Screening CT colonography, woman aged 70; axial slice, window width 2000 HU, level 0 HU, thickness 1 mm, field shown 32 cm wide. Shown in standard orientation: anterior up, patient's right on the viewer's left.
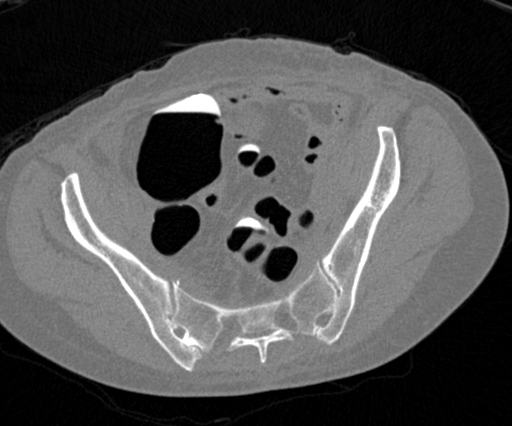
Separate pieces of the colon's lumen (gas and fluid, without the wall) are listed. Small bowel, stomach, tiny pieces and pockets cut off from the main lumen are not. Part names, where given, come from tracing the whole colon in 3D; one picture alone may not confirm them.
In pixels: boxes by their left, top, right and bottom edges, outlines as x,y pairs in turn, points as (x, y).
The fluid lies against the anterior wall of the bowel, so the patient is prone (face down).
Height: about 7 cm below the top of the iliac crests. The open lumen of the colon shows in 7 places.
1. Colonic loop, on the patient's right: (l=137, t=93, r=221, b=200); 4.8 cm wide; fluid fills about 15%, tagged bright, near 1070 HU, up to 15 mm deep, fluid at (l=154, t=93, r=219, b=116).
2. Colonic loop, on the patient's right: (l=152, t=206, r=199, b=254); 2.5 cm wide; filled with gas.
3. Colonic loop, near the midline: outline (244,218,252,218,260,223,263,227,252,227,250,233,239,248,233,250,229,247,228,240,231,237,233,231,236,229,236,224,241,219); 1.0 cm wide; about 40% fluid, contrast-tagged, about 1280 HU, up to 8 mm deep, fluid at (l=236, t=218, r=263, b=229).
4. Colonic loop, near the midline: (l=239, t=144, r=259, b=165); 1.1 cm wide; 45% of it is fluid, tagged (1010 HU), up to 6 mm deep, fluid at (l=239, t=144, r=259, b=153).
5. Colonic loop, near the midline: (l=246, t=245, r=263, b=260); 0.6 cm wide; gas-filled, no fluid.
6. Colonic loop, near the midline: (l=255, t=156, r=274, b=175); 0.9 cm wide; gas-filled, no fluid.
7. Colonic loop, near the midline: (l=266, t=248, r=296, b=280); 1.6 cm wide; gas-filled, no fluid.